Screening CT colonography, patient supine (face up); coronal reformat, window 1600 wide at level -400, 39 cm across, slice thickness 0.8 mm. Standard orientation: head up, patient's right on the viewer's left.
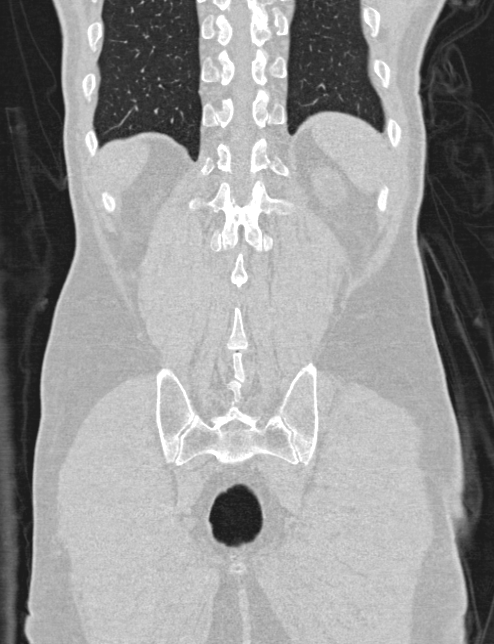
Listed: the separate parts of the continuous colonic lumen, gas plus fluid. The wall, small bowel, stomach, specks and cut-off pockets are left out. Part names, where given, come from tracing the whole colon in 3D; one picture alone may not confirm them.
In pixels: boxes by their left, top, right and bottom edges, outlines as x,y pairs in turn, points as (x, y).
One piece of colon lumen.
| Part | Side | Place | Width | Content |
| --- | --- | --- | --- | --- |
| loop of colon | near the midline | (l=210, t=485, r=261, b=545) | 3.9 cm | no fluid |